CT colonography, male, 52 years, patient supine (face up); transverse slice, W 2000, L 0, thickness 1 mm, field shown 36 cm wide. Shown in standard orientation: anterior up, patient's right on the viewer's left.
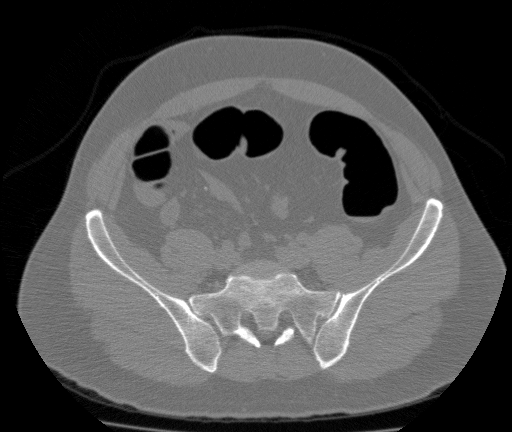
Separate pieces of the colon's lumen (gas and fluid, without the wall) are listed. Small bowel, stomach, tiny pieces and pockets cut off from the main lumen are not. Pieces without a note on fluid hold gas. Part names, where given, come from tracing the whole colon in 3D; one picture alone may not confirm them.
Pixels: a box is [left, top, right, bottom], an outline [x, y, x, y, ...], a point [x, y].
Level: about 5 cm below the iliac crests. 4 separate pieces of colon lumen.
| Part | Side | Place | Width | Content |
| --- | --- | --- | --- | --- |
| cecum | on the patient's right | [133, 152, 170, 180] | 1.7 cm | gas |
| cecum | on the patient's right | [135, 127, 167, 154] | 1.5 cm | gas |
| sigmoid colon | near the midline | [193, 107, 282, 158] | 2.9 cm | gas |
| sigmoid colon near the descending colon | on the patient's left | outline [325, 111, 363, 121, 390, 158, 395, 199, 370, 220, 354, 220, 344, 208, 343, 191, 349, 180, 344, 175, 346, 163, 342, 158, 347, 150, 340, 146, 331, 156, 312, 143, 311, 123] | 3.4 cm | under 5% fluid, untagged (30 HU), up to 5 mm deep, fluid at [350, 215, 374, 221] |